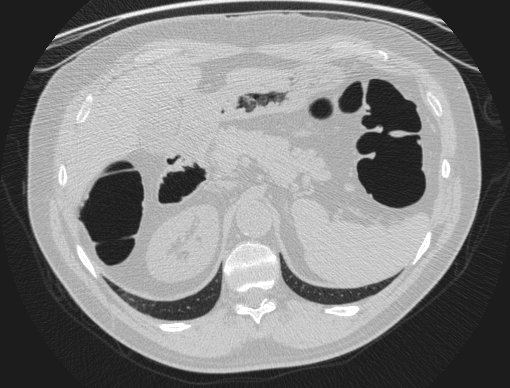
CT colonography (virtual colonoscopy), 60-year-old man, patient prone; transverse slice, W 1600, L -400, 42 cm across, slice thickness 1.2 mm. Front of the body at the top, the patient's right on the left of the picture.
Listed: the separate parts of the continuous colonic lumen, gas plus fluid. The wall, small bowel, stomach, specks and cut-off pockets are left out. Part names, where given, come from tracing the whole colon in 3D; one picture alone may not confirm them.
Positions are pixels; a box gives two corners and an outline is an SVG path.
Level: about 16 cm above the iliac crests. 5 separate pieces of colon lumen.
| Part | Side | Place | Width | Content |
| --- | --- | --- | --- | --- |
| hepatic flexure | on the patient's right | x1=80 y1=171 x2=142 y2=264 | 4.5 cm | filled with gas |
| hepatic flexure | on the patient's right | x1=108 y1=162 x2=131 y2=171 | 0.6 cm | gas-filled, no fluid |
| transverse colon | on the patient's left | x1=311 y1=99 x2=330 y2=117 | 1.4 cm | no fluid |
| transverse colon near the left colic (splenic) flexure | on the patient's left | x1=339 y1=83 x2=362 y2=111 | 1.6 cm | gas-filled, no fluid |
| descending colon running into the left colic (splenic) flexure | on the patient's left | x1=357 y1=79 x2=424 y2=207 | 4.5 cm | filled with gas |
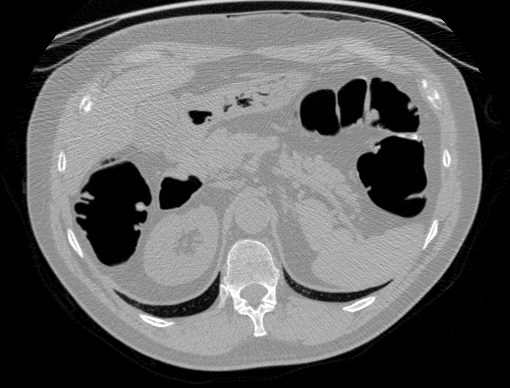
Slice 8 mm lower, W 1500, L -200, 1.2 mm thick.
The open lumen of the colon shows in 5 places.
| Part | Side | Place | Width | Content |
| --- | --- | --- | --- | --- |
| hepatic flexure | on the patient's right | outline M127 162L143 179L150 201L147 205L141 200L134 204L136 211L146 214L142 222L132 225L139 234L131 254L120 262L106 264L77 221L87 216L78 213L75 206L87 205L90 202L86 199H95L88 190L82 191L94 173Z | 3.9 cm | filled with gas |
| transverse colon | on the patient's left | x1=300 y1=90 x2=338 y2=134 | 2.8 cm | gas only |
| transverse colon near the left colic (splenic) flexure | on the patient's left | x1=338 y1=80 x2=365 y2=126 | 2.1 cm | gas-filled, no fluid |
| descending colon near the left colic (splenic) flexure | on the patient's left | x1=357 y1=136 x2=425 y2=216 | 4.4 cm | gas, with bright residue at its wall |
| left colic (splenic) flexure | on the patient's left | x1=371 y1=78 x2=418 y2=131 | 2.4 cm | no fluid |
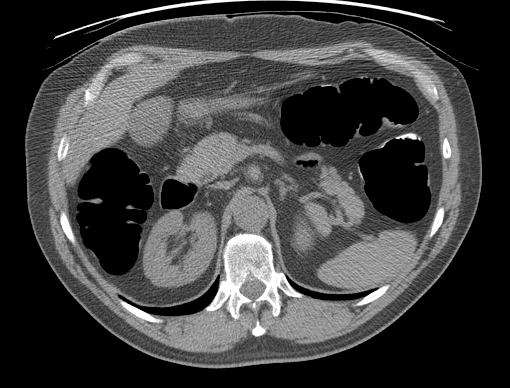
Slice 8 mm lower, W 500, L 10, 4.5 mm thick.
4 separate pieces of colon lumen.
| Part | Side | Place | Width | Content |
| --- | --- | --- | --- | --- |
| hepatic flexure running into the ascending colon | on the patient's right | outline M113 161L131 162L138 170L134 177L147 176L148 181L142 186H149L152 194L147 208L131 202L120 207L123 211L143 212L144 218L142 221L122 219L125 225H136L140 230L131 232L139 237L133 246L136 253L132 263L118 272L104 268L101 262L108 256L94 251L83 236L82 232L92 224H81L78 218L80 214L97 213L81 209L82 205L107 203L100 195L84 197L93 189L87 180L82 182L93 168Z | 3.3 cm | filled with gas |
| hepatic flexure | on the patient's right | x1=95 y1=150 x2=123 y2=161 | 0.7 cm | gas-filled, no fluid |
| left colic (splenic) flexure running into the transverse colon | on the patient's left | x1=282 y1=79 x2=417 y2=144 | 3.6 cm | gas-filled, no fluid |
| descending colon near the left colic (splenic) flexure | on the patient's left | x1=360 y1=140 x2=429 y2=221 | 4.4 cm | gas-filled; some tagged residue lies along the wall |